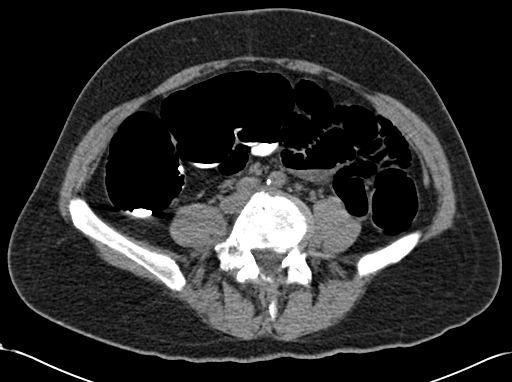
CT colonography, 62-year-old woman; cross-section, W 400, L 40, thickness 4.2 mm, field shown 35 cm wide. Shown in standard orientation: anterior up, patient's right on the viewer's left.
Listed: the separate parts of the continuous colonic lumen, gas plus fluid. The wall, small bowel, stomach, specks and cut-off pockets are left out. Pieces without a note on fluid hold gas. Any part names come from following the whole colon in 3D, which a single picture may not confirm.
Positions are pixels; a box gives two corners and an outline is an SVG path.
Patient supine: fluid settles along the back wall.
Level: about 1 cm below the iliac crests. 5 separate pieces of colon lumen.
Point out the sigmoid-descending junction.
On the patient's left, x1=346 y1=108 x2=374 y2=145, 1.8 cm wide; on the patient's left, x1=373 y1=178 x2=416 y2=230, 2.8 cm wide; on the patient's left, x1=376 y1=170 x2=401 y2=184, 0.6 cm wide.
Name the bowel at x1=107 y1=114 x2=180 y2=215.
Ascending colon near the cecum, 3.9 cm wide, under 5% fluid, contrast-tagged, about 1420 HU, up to 7 mm deep, fluid at x1=127 y1=206 x2=153 y2=215.
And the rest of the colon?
Transverse colon, on the patient's right, x1=164 y1=72 x2=292 y2=167, 4.2 cm wide, 5% of it is fluid, tagged bright, near 840 HU, up to 9 mm deep, fluid at x1=245 y1=141 x2=275 y2=153 and x1=194 y1=160 x2=216 y2=167.